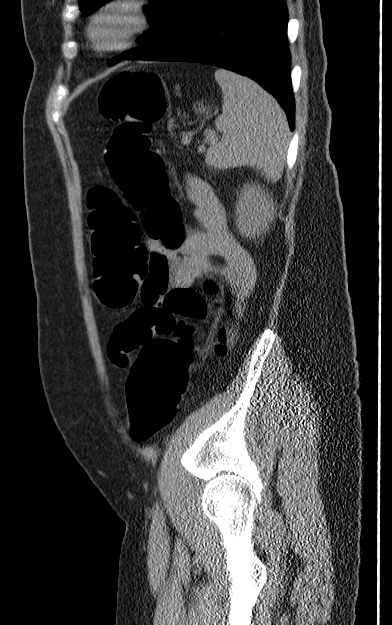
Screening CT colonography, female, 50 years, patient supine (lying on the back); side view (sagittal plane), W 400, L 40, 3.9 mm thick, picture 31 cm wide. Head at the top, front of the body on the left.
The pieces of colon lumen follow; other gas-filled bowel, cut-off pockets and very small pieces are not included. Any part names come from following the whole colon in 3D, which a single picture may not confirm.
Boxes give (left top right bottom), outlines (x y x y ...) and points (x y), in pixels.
The plane lies 9 cm left of the midline. Colon lumen: 6 pieces.
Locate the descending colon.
Outline (136 136 148 141 144 153 159 159 167 198 176 206 179 215 176 226 159 237 150 235 142 214 156 204 137 209 116 182 106 158 111 141), 3.5 cm wide, no fluid; descending colon running into the left colic (splenic) flexure, (118 124 148 131), 0.6 cm wide, no fluid; (165 232 181 245), 0.8 cm wide, gas only.
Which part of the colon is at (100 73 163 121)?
Left colic (splenic) flexure, 3.1 cm wide, gas-filled, no fluid.
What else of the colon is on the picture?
Transverse colon, outline (101 187 124 207 131 216 128 222 138 229 137 235 131 237 133 241 139 241 132 249 137 250 142 245 146 254 143 261 146 271 143 277 135 271 129 274 136 287 128 303 122 305 104 303 96 290 105 274 94 272 94 260 100 256 93 251 92 236 98 227 91 226 88 219 92 213 112 205 89 205 90 192), 3.0 cm wide, gas only.
Sigmoid-descending junction, (126 341 189 437), 4.1 cm wide, gas only.